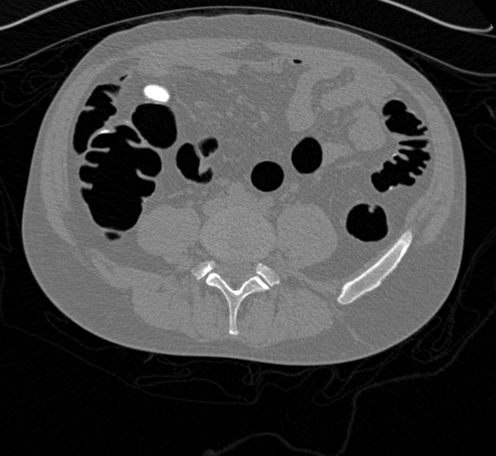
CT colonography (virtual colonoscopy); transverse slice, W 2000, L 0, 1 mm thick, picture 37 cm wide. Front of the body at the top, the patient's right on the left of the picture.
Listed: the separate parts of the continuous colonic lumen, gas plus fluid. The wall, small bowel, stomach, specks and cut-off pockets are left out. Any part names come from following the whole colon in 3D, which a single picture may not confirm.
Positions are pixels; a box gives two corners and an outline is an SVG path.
Patient prone: fluid settles along the anterior wall.
The slice lies about 1 cm below the top of the iliac crests. The open lumen of the colon shows in 5 places.
| Part | Side | Place | Width | Content |
| --- | --- | --- | --- | --- |
| ascending colon | on the patient's right | outline M119 126L133 130L139 139L137 142L126 138L128 145L150 149L160 161V169L154 175L134 169L139 178L153 182L154 187L149 195L140 196V212L126 229L96 222L82 191L90 190L93 183L80 177L82 166L99 165L86 158L89 152L110 150L109 146H92L93 140L102 134L115 133Z | 3.9 cm | gas-filled; some tagged residue lies along the wall |
| ascending colon near the cecum | on the patient's right | outline M153 83L166 90L164 106L171 112L174 120L175 139L165 147L150 143L132 119L137 107L148 103V85Z | 2.7 cm | 20% of it is fluid, tagged (1120 HU), up to 17 mm deep, fluid at x1=148 y1=83 x2=166 y2=105 |
| junction of the sigmoid and descending colon | on the patient's left | x1=347 y1=204 x2=386 y2=240 | 2.1 cm | gas only |
| sigmoid colon near the descending colon | on the patient's left | outline M413 140L426 141L419 149L427 153L429 158L422 160V163L425 165L424 167L420 165L416 167L421 173L415 174L410 170L408 176L414 179L411 184L398 182L395 185L390 184L385 190H379L372 181V175L375 173L379 174L384 168V163L387 161L395 165L397 163V160L394 158L395 156L408 161L409 157L399 150L412 151L415 147L400 142Z | 1.5 cm | gas only |
| sigmoid colon | on the patient's left | outline M393 100L401 102L405 106L404 111L412 114L417 120L420 121V123L416 125L418 130L424 127L426 129L420 134L412 135L391 130L386 124V121L391 117V115L389 113L384 114L383 110L386 104Z | 1.6 cm | filled with gas |